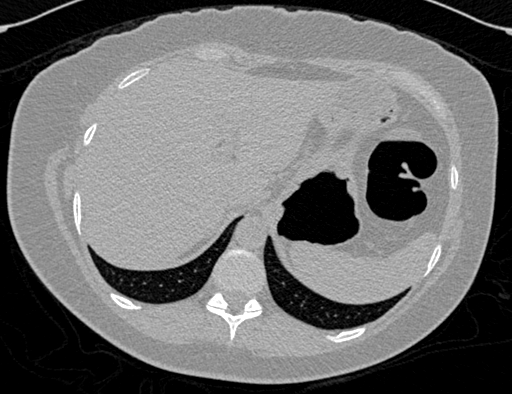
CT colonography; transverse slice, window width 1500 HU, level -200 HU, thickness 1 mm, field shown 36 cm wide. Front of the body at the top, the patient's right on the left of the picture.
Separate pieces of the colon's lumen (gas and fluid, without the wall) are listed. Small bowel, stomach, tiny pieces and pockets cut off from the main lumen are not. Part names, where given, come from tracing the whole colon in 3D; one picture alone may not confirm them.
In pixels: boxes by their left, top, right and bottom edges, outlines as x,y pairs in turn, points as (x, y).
Position: prone (lying on the front), as the fluid layers on the front side.
The slice lies about 19 cm above the top of the iliac crests. Colon lumen: one piece.
1. Splenic flexure, on the patient's left: (l=366, t=129, r=436, b=220); 3.0 cm wide; about 10% fluid, not tagged, about 10 HU, up to 10 mm deep, fluid at (l=382, t=129, r=420, b=142).
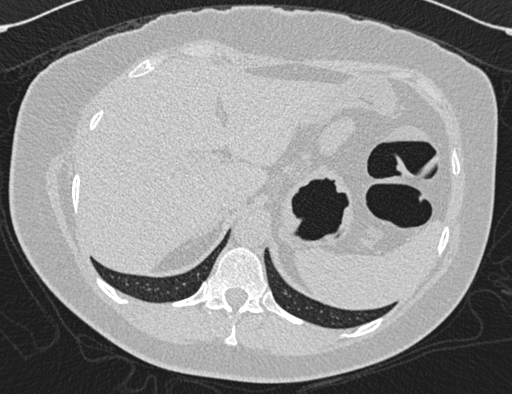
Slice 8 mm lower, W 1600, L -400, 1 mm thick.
2 separate pieces of colon lumen.
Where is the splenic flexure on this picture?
Descending colon running into the splenic flexure, on the patient's left, (l=366, t=184, r=431, b=227), 2.7 cm wide, gas only; on the patient's left, outline (406,125,423,131,428,137,427,143,435,153,413,173,395,152,393,154,396,162,395,170,400,173,374,177,368,171,368,160,372,151,385,142,384,139,389,133), 2.4 cm wide, fluid fills about 25%, not tagged, about 10 HU, up to 13 mm deep, fluid at (l=384, t=125, r=428, b=142).
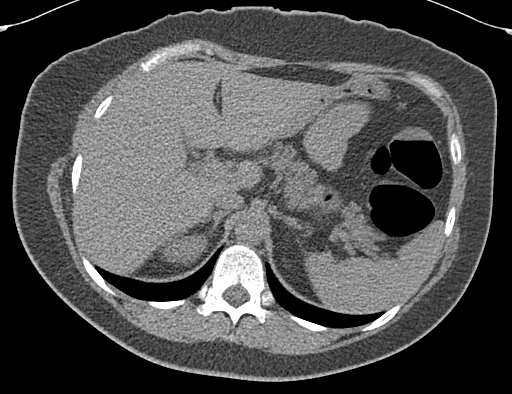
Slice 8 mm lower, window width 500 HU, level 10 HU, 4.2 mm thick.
Colon lumen: 3 pieces.
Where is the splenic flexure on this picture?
On the patient's left, (l=373, t=150, r=388, b=170), 1.0 cm wide, gas-filled, no fluid; splenic flexure running into the transverse colon, on the patient's left, (l=391, t=128, r=440, b=186), 2.9 cm wide, 20% of it is fluid, not tagged, about 20 HU, up to 11 mm deep, fluid at (l=394, t=128, r=432, b=142).
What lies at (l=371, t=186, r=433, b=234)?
Descending colon near the splenic flexure, 3.2 cm wide, filled with gas.